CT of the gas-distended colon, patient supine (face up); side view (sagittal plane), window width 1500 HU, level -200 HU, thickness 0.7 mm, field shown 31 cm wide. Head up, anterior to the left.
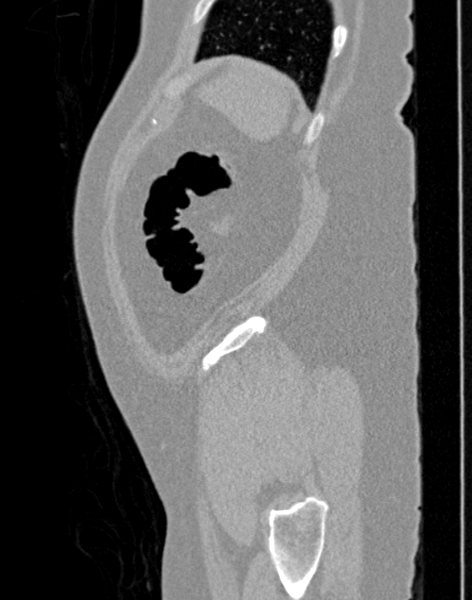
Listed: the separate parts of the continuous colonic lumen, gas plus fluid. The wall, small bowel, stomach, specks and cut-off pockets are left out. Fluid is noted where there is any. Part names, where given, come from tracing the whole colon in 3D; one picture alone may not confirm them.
Positions are pixels; a box gives two corners and an outline is an SVG path.
The plane lies 13 cm left of the midline. Colon lumen: one piece.
1. Descending colon: outline M187 152L208 158L216 156L229 184L202 195L185 187L188 204L174 209L177 215L172 219L177 222L171 230L187 229L192 234L188 242L196 244L194 249L203 258L192 266L201 270L198 280L180 292L173 289L172 282L165 278L164 266L150 254L147 240L156 233L146 235L144 222L148 219L145 207L152 185L167 175Z; 2.4 cm wide.